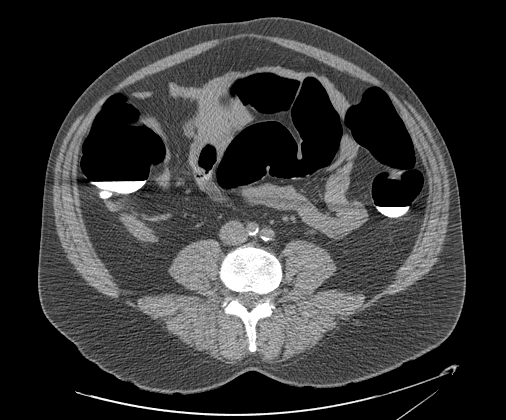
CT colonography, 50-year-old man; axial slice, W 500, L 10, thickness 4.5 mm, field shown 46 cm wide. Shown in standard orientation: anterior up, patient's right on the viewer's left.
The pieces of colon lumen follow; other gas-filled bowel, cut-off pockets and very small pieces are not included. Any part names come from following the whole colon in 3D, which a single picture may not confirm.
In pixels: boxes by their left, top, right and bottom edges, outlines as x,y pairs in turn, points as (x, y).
Position: supine (lying on the back), as the fluid layers on the posterior side.
The slice lies about 2 cm above the top of the iliac crests. The open lumen of the colon shows in 7 places.
| Part | Side | Place | Width | Content |
| --- | --- | --- | --- | --- |
| cecum | on the patient's right | (l=81, t=128, r=164, b=197) | 5.6 cm | about 15% fluid, tagged bright, near 1090 HU, up to 17 mm deep, fluid at (l=93, t=179, r=144, b=197) |
| cecum | on the patient's right | outline (120,105,129,105,136,111,136,116,125,121,107,124,95,131,91,131,94,122,100,112) | 1.5 cm | gas-filled, no fluid |
| cecum | on the patient's right | (l=106, t=96, r=122, b=103) | 0.5 cm | gas only |
| sigmoid colon | on the patient's left | outline (308,78,321,86,340,126,337,147,329,162,311,172,291,176,272,174,268,163,255,180,234,185,221,183,218,171,230,145,244,130,257,124,280,124,295,143,296,161,303,160,305,141,292,110) | 3.8 cm | filled with gas |
| sigmoid colon | near the midline | (l=236, t=74, r=297, b=111) | 3.3 cm | gas-filled, no fluid |
| descending colon near the sigmoid colon | on the patient's left | outline (373,88,385,94,408,135,413,156,409,167,380,160,357,141,346,121,349,110,359,106,365,93) | 4.3 cm | gas-filled, no fluid |
| sigmoid colon | on the patient's left | (l=373, t=171, r=421, b=217) | 3.1 cm | 20% of it is fluid, contrast-tagged, about 970 HU, up to 12 mm deep, fluid at (l=377, t=205, r=408, b=217) |